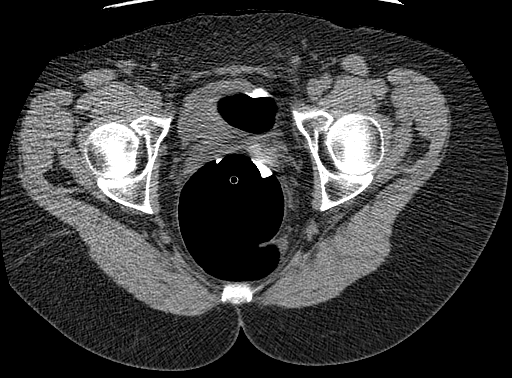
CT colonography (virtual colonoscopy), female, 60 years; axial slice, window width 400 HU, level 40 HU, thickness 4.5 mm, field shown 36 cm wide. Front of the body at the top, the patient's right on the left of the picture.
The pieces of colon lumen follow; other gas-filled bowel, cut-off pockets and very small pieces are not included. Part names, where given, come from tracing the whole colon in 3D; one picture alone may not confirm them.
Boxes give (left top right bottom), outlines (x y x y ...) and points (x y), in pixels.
Patient prone: fluid settles along the front wall.
Height: about 13 cm below the iliac crests. 2 separate pieces of colon lumen.
1. Rectum, near the midline: (179 156 282 279); 6.3 cm wide; under 5% fluid, tagged bright, near 2230 HU, up to 13 mm deep, fluid at (255 161 271 178).
2. Sigmoid colon, near the midline: (220 90 273 131); 2.6 cm wide; about 10% fluid, tagged (730 HU), up to 7 mm deep, fluid at (245 90 269 99).